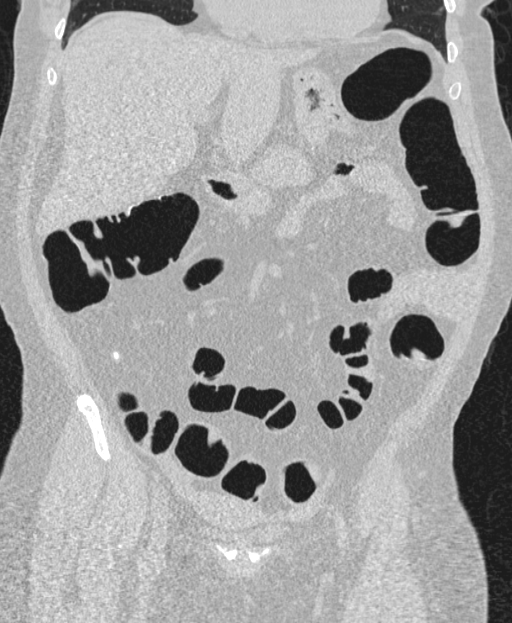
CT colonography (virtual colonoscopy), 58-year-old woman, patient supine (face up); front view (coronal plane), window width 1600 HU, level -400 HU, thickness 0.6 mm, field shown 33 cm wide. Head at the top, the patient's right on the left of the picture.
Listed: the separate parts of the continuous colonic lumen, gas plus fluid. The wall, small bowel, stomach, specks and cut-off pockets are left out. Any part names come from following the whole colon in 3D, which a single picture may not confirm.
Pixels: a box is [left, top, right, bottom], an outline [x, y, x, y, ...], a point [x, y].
Colon lumen: 9 pieces.
1. Colonic loop, on the patient's right: outline [59, 231, 64, 232, 77, 248, 89, 277, 101, 275, 108, 284, 103, 298, 78, 310, 63, 309, 56, 302, 50, 284, 49, 260, 44, 253, 44, 244, 50, 234]; 2.6 cm wide; gas only.
2. Colonic loop, on the patient's right: outline [176, 194, 195, 202, 197, 217, 178, 256, 154, 272, 140, 272, 135, 254, 125, 258, 134, 273, 119, 278, 106, 254, 108, 270, 70, 230, 74, 223, 91, 222, 93, 236, 101, 239, 98, 220, 113, 223, 114, 216, 119, 223, 120, 213, 127, 218, 133, 207]; 3.9 cm wide; gas-filled, no fluid.
3. Colonic loop, on the patient's right: [176, 426, 227, 475]; 2.0 cm wide; no fluid.
4. Colonic loop, near the midline: [222, 461, 264, 499]; 1.9 cm wide; gas only.
5. Colonic loop, near the midline: [285, 463, 314, 501]; 1.8 cm wide; gas only.
6. Colonic loop, on the patient's left: [342, 48, 430, 120]; 3.5 cm wide; gas-filled, no fluid.
7. Colonic loop, on the patient's left: [391, 315, 443, 358]; 2.0 cm wide; gas only.
8. Colonic loop, on the patient's left: [400, 99, 477, 210]; 3.5 cm wide; no fluid.
9. Colonic loop, on the patient's left: [426, 213, 479, 264]; 2.4 cm wide; gas only.